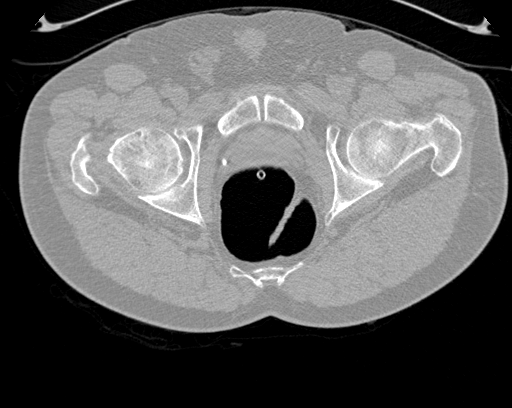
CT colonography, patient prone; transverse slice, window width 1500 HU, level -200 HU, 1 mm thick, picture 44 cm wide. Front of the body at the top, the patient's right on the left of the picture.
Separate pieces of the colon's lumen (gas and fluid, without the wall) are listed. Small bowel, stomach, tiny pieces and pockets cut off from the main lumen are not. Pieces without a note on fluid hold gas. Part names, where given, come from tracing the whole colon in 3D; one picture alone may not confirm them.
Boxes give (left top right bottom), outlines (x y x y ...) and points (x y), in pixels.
Height: about 16 cm below the top of the iliac crests. The open lumen of the colon shows in one place.
1. Colon, near the midline: (221 168 315 261); 5.1 cm wide.
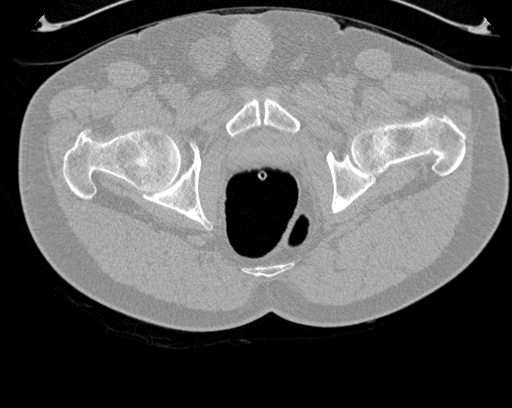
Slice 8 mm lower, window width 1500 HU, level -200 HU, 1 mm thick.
2 separate pieces of colon lumen.
1. Rectum, near the midline: (225 169 297 257); 5.3 cm wide.
2. Colon: outline (302 215 307 220 308 223 306 227 305 236 301 242 293 245 290 244 290 235 297 220); 1.2 cm wide.
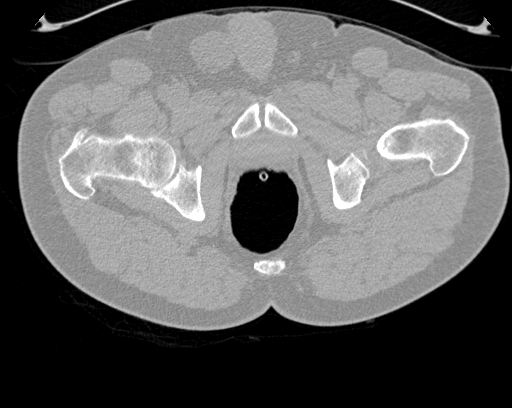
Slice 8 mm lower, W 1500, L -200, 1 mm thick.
Colon lumen: one piece.
1. Rectum, near the midline: (231 171 297 252); 5.5 cm wide.